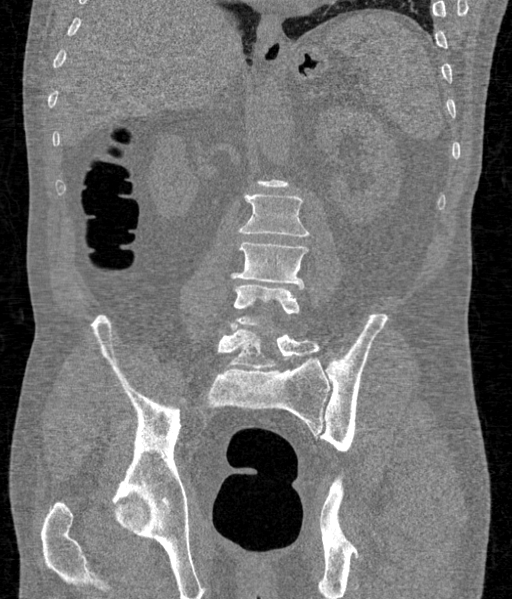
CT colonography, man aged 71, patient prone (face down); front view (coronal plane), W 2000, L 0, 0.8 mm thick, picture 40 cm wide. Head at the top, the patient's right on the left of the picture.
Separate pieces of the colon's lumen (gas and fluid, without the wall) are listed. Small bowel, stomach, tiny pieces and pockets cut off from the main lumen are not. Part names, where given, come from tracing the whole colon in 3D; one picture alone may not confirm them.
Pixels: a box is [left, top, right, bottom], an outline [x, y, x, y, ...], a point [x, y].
The open lumen of the colon shows in 3 places.
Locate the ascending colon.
Ascending colon near the cecum, on the patient's right, [82, 162, 138, 268], 2.9 cm wide, gas-filled, no fluid; on the patient's right, [114, 129, 129, 141], 0.9 cm wide, gas-filled, no fluid.
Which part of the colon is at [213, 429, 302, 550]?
Rectum near the sigmoid colon, 5.9 cm wide, no fluid.